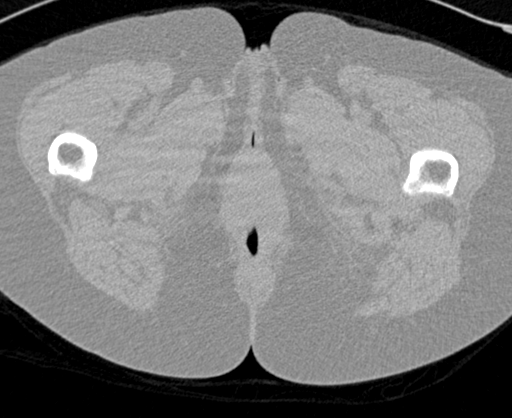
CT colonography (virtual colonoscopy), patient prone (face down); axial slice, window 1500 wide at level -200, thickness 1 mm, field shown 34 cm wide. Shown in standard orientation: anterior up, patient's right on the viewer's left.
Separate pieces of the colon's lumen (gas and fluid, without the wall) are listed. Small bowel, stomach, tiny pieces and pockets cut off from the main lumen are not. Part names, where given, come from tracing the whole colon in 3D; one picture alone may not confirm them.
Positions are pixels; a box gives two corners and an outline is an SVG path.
Height: about 21 cm below the iliac crests. One piece of colon lumen.
1. Rectum: x1=247 y1=230 x2=256 y2=253; 0.6 cm wide; filled with gas.